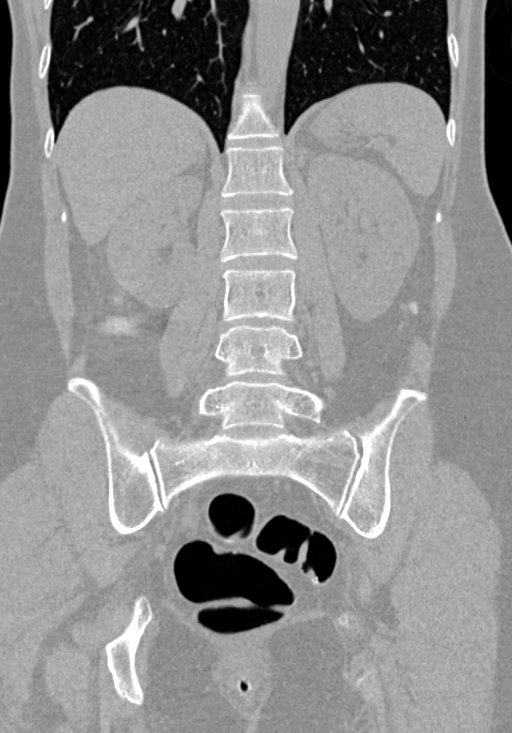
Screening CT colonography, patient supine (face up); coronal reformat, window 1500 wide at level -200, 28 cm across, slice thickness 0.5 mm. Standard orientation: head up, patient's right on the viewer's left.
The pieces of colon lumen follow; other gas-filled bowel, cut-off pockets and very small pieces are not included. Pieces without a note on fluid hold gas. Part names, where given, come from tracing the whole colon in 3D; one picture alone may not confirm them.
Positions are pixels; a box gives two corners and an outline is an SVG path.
3 separate pieces of colon lumen.
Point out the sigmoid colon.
Near the midline, x1=209 y1=495 x2=253 y2=534, 2.0 cm wide; near the midline, outline M275 516H285L308 528L310 535L318 533L330 541L335 558L331 573L324 580H319L311 565H308L305 571L303 568L309 549L307 537L299 544L295 561L292 562L284 559L287 551L285 546L273 554L259 548L257 538Z, 1.6 cm wide.
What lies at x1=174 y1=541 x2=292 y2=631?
Rectum, 2.7 cm wide.